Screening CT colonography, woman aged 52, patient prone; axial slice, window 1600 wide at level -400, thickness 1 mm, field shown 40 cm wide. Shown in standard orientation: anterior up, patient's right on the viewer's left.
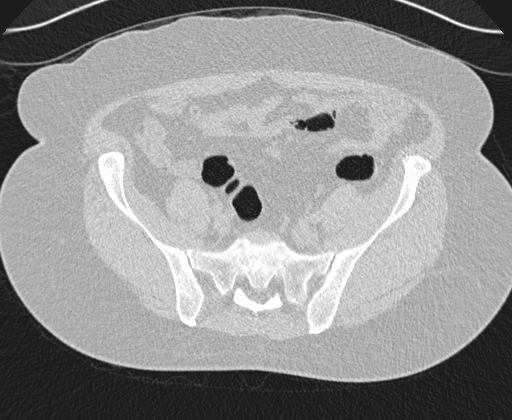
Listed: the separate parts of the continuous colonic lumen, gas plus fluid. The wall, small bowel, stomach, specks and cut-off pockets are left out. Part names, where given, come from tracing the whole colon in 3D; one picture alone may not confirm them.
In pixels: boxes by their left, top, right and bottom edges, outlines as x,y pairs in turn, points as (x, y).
Level: about 4 cm below the top of the iliac crests. 3 separate pieces of colon lumen.
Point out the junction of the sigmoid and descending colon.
On the patient's left, (l=336, t=155, r=372, b=179), 1.8 cm wide, gas only.
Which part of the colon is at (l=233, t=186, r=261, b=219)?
Sigmoid colon, 1.9 cm wide, gas-filled, no fluid.
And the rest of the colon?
Sigmoid colon, on the patient's right, (l=202, t=156, r=233, b=185), 2.1 cm wide, no fluid.
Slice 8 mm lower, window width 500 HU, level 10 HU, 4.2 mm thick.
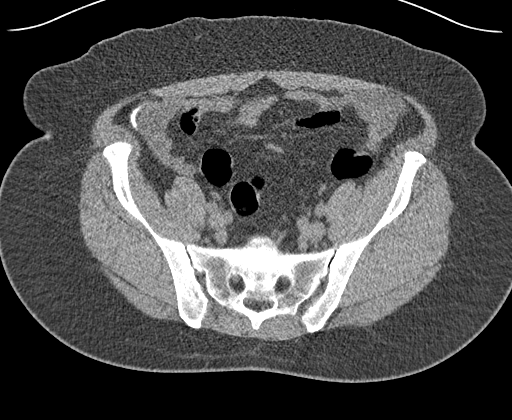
The open lumen of the colon shows in 4 places.
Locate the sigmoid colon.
On the patient's right, (l=202, t=150, r=229, b=173), 1.5 cm wide, filled with gas; on the patient's right, (l=209, t=173, r=228, b=183), 0.6 cm wide, no fluid; near the midline, (l=231, t=183, r=256, b=204), 1.4 cm wide, gas only; sigmoid colon near the descending colon, on the patient's left, (l=332, t=151, r=369, b=176), 1.7 cm wide, gas-filled, no fluid.
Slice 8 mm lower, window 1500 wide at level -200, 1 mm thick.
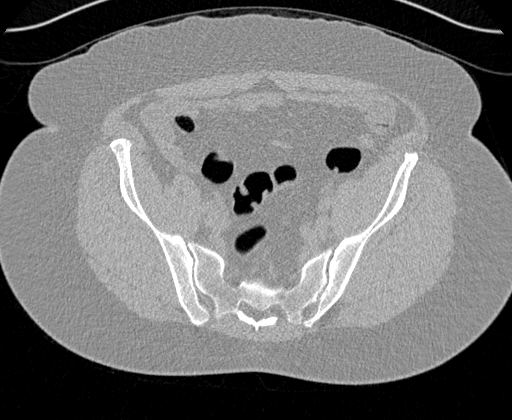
Colon lumen: 5 pieces.
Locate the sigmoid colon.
On the patient's right, outline (211,153,214,153,212,158,213,160,216,160,218,162,226,162,232,165,231,173,223,181,213,181,207,176,205,176,202,171,204,161), 1.6 cm wide, gas-filled, no fluid; near the midline, outline (258,172,263,172,268,175,272,186,271,189,269,190,267,187,261,192,259,202,252,200,249,203,249,206,252,209,250,211,243,211,241,213,236,212,234,209,236,201,234,194,237,187,242,196,247,196,250,192,244,182,247,177), 1.6 cm wide, filled with gas; near the midline, outline (258,227,263,229,264,234,261,237,257,238,251,247,249,247,246,250,239,249,238,247,237,248,237,239,246,232), 1.2 cm wide, filled with gas; near the midline, (l=275, t=166, r=295, b=182), 1.1 cm wide, no fluid; sigmoid colon near the descending colon, on the patient's left, (l=326, t=148, r=360, b=171), 1.7 cm wide, gas only.